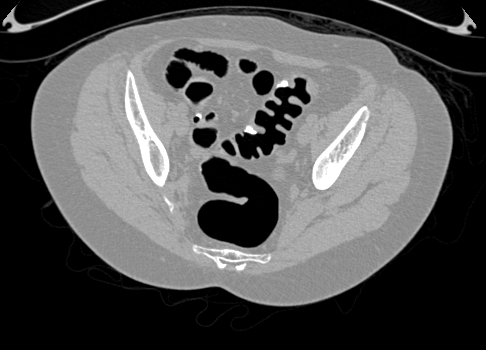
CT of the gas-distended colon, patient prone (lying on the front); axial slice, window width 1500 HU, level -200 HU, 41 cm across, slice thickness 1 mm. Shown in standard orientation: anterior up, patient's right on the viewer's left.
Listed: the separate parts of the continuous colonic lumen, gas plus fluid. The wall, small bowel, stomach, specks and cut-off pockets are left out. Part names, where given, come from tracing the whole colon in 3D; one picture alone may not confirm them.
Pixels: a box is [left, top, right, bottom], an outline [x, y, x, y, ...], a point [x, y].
Level: about 9 cm below the iliac crests. Colon lumen: 3 pieces.
1. Loop of colon, across the midline: [198, 157, 277, 246]; 3.6 cm wide; gas only.
2. Loop of colon, near the midline: [222, 141, 235, 154]; 0.7 cm wide; gas-filled, no fluid.
3. Loop of colon, on the patient's left: outline [297, 78, 305, 81, 309, 100, 304, 103, 293, 94, 287, 97, 289, 104, 301, 110, 294, 117, 287, 112, 283, 114, 291, 123, 289, 129, 280, 123, 274, 125, 284, 134, 284, 142, 275, 142, 268, 154, 257, 145, 257, 157, 243, 156, 236, 135, 264, 134, 266, 129, 255, 122, 257, 112, 273, 117, 275, 112, 266, 103, 272, 101, 280, 106, 282, 100, 275, 95, 276, 90, 293, 89]; 1.5 cm wide; gas-filled; some tagged residue lies along the wall.